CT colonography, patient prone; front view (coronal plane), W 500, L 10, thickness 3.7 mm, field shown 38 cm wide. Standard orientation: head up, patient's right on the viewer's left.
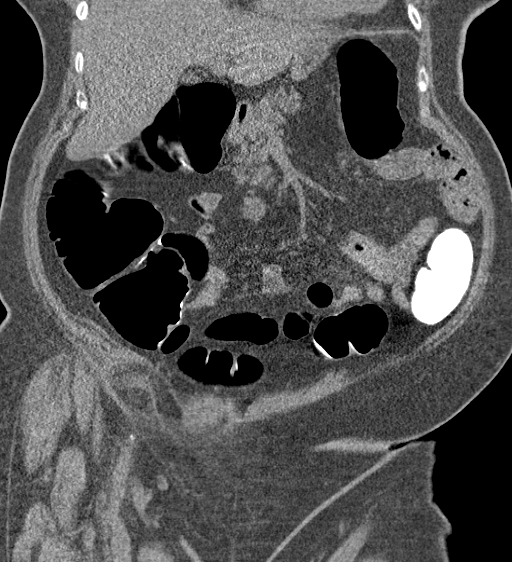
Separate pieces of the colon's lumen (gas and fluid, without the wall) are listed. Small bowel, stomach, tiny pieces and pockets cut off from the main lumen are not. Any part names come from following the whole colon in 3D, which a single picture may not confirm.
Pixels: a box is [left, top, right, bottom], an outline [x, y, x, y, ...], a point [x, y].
9 separate pieces of colon lumen.
1. Loop of colon, on the patient's right: outline [60, 180, 77, 188, 96, 189, 101, 195, 104, 215, 109, 215, 113, 203, 120, 200, 149, 204, 161, 219, 159, 233, 122, 268, 93, 286, 81, 286, 65, 263, 70, 253, 60, 255, 58, 250, 63, 236, 53, 238, 49, 227, 48, 204, 58, 196, 54, 189]; 4.6 cm wide; gas, with bright residue at its wall.
2. Loop of colon, on the patient's right: outline [163, 251, 174, 253, 181, 261, 176, 272, 185, 278, 187, 289, 178, 304, 176, 322, 169, 322, 162, 338, 154, 347, 147, 347, 125, 337, 101, 309, 102, 300, 95, 300, 95, 296, 117, 280, 144, 270, 154, 259, 150, 252, 155, 257]; 4.8 cm wide; gas-filled; some tagged residue lies along the wall.
3. Loop of colon, on the patient's right: [145, 129, 154, 146]; 0.7 cm wide; no fluid.
4. Loop of colon, on the patient's right: [156, 102, 174, 132]; 1.3 cm wide; no fluid.
5. Loop of colon, near the midline: [180, 83, 234, 172]; 3.7 cm wide; filled with gas.
6. Loop of colon, on the patient's right: outline [195, 349, 202, 349, 205, 352, 204, 366, 208, 364, 212, 353, 226, 353, 231, 360, 230, 373, 236, 369, 237, 361, 243, 357, 254, 360, 258, 371, 251, 379, 248, 378, 244, 381, 228, 378, 225, 381, 206, 379, 202, 373, 200, 375, 192, 374, 183, 366, 185, 356]; 1.7 cm wide; almost all gas.
7. Loop of colon, on the patient's left: [314, 306, 386, 357]; 2.6 cm wide; fluid fills about 5%, tagged (260 HU), fluid at [315, 344, 331, 357].
8. Loop of colon, on the patient's left: [339, 41, 402, 156]; 4.0 cm wide; gas-filled, no fluid.
9. Loop of colon, on the patient's left: [411, 230, 472, 323]; 2.9 cm wide; fluid-filled, almost no gas, tagged bright, near 900 HU.